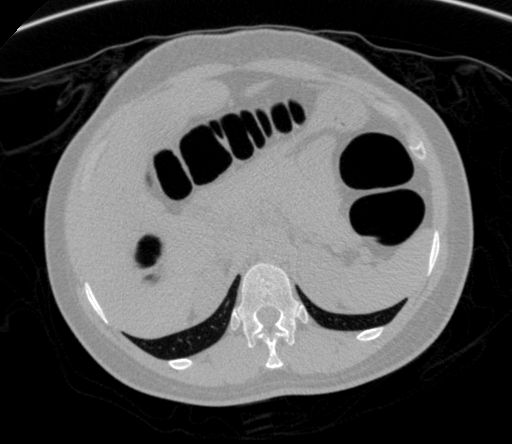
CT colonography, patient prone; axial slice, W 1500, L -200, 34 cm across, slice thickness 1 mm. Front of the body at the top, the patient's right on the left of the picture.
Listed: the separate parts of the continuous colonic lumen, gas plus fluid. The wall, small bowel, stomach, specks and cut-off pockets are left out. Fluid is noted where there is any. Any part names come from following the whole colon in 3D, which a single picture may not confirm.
In pixels: boxes by their left, top, right and bottom edges, outlines as x,y pairs in turn, points as (x, y).
Height: about 14 cm above the top of the iliac crests. The open lumen of the colon shows in 9 places.
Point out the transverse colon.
On the patient's right, outline (163,151,171,152,190,183,190,190,181,198,169,196,165,192,159,179,155,166,155,157), 1.8 cm wide; on the patient's right, outline (211,122,218,124,221,136,214,130,212,134,231,159,229,164,213,179,196,183,182,154,181,141,192,130,200,126,210,128), 2.6 cm wide; near the midline, outline (242,112,247,112,251,115,263,138,263,143,258,146,250,132,248,130,245,132,252,147,251,154,245,158,240,158,235,155,221,122,222,119,228,115,235,115,240,118), 1.5 cm wide; near the midline, (l=257, t=111, r=270, b=134), 0.5 cm wide; near the midline, (l=272, t=105, r=290, b=131), 1.0 cm wide; near the midline, (l=289, t=102, r=303, b=122), 0.8 cm wide; on the patient's left, (l=340, t=133, r=412, b=188), 3.6 cm wide.
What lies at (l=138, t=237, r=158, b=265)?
Right colic (hepatic) flexure, 1.2 cm wide.
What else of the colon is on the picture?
Descending colon near the splenic flexure, on the patient's left, (l=350, t=190, r=423, b=244), 3.3 cm wide.